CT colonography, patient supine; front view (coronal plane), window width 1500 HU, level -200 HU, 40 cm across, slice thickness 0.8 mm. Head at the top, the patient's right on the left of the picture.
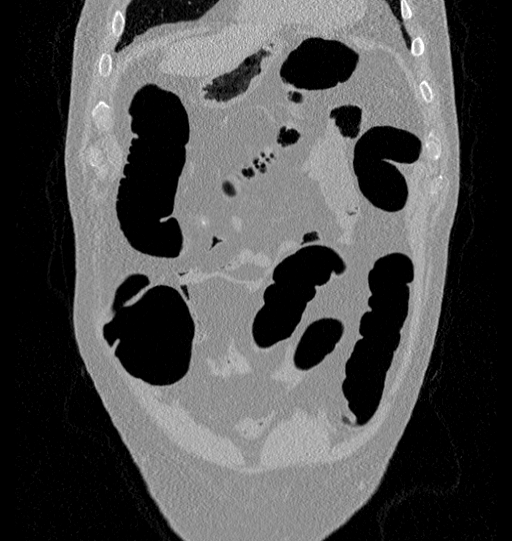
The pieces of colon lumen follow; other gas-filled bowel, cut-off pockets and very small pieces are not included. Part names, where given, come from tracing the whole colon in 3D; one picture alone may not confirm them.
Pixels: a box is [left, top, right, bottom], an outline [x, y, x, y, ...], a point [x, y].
8 separate pieces of colon lumen.
1. Cecum, on the patient's right: [104, 275, 193, 384]; 5.7 cm wide; gas-filled, no fluid.
2. Transverse colon running into the right colic (hepatic) flexure, on the patient's right: [117, 85, 188, 256]; 4.2 cm wide; no fluid.
3. Sigmoid colon, near the midline: outline [309, 246, 332, 250, 342, 261, 342, 271, 336, 273, 332, 269, 325, 282, 313, 286, 315, 292, 306, 301, 289, 336, 269, 345, 259, 345, 253, 334, 253, 324, 265, 304, 266, 289, 275, 283, 275, 268]; 3.2 cm wide; gas only.
4. Transverse colon, near the midline: [278, 128, 298, 142]; 0.9 cm wide; gas only.
5. Splenic flexure running into the transverse colon, on the patient's left: [280, 38, 357, 89]; 3.9 cm wide; gas only.
6. Sigmoid colon, on the patient's left: outline [323, 319, 331, 319, 340, 323, 340, 336, 332, 349, 321, 360, 308, 368, 301, 368, 296, 365, 294, 359, 301, 338, 310, 325]; 2.5 cm wide; gas-filled, no fluid.
7. Descending colon near the sigmoid colon, on the patient's left: outline [395, 253, 406, 256, 412, 265, 412, 279, 405, 283, 406, 316, 398, 330, 398, 343, 385, 371, 378, 404, 361, 424, 343, 390, 346, 364, 357, 341, 364, 337, 360, 332, 362, 317, 372, 310, 369, 273, 377, 260]; 3.1 cm wide; filled with gas.
8. Descending colon, on the patient's left: [353, 126, 420, 210]; 3.2 cm wide; filled with gas.